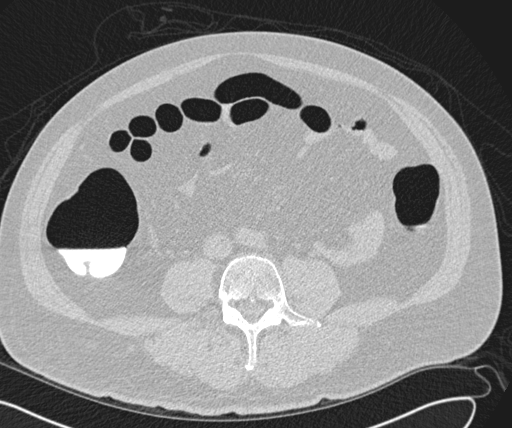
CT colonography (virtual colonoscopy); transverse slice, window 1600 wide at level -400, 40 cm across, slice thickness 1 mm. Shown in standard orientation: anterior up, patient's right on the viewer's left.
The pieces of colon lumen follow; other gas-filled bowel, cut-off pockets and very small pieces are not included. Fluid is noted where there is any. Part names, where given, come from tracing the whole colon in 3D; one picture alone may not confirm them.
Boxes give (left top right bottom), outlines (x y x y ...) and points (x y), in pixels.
The fluid lies against the back wall of the bowel, so the patient is supine (face up).
Level: about 2 cm above the iliac crests. 2 separate pieces of colon lumen.
Cecum near the ascending colon, on the patient's right, at (47 168 137 277): 5.9 cm wide, about 25% fluid, contrast-tagged, about 790 HU, up to 26 mm deep, fluid at (58 245 125 277). Descending colon, on the patient's left, at (393 165 438 225): 3.4 cm wide.